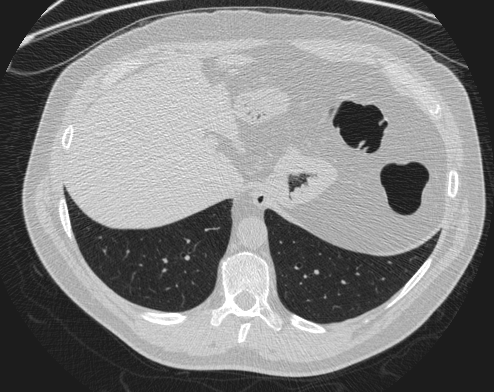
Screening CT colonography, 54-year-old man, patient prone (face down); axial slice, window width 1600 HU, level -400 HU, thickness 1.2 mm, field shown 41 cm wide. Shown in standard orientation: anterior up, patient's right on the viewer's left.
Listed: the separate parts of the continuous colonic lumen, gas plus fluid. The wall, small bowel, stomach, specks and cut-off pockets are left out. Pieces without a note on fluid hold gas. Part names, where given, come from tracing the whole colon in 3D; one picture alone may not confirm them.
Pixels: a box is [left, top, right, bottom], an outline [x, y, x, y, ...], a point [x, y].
Level: about 19 cm above the iliac crests. Colon lumen: 2 pieces.
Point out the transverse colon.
On the patient's left, outline [343, 102, 351, 102, 364, 107, 372, 105, 380, 112, 382, 118, 377, 124, 381, 126, 385, 121, 386, 125, 375, 150, 367, 152, 368, 145, 361, 148, 366, 142, 365, 139, 360, 140, 355, 147, 348, 144, 340, 132, 341, 128, 334, 125, 333, 121], 2.9 cm wide.
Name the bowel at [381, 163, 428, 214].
Descending colon near the left colic (splenic) flexure, 3.1 cm wide.
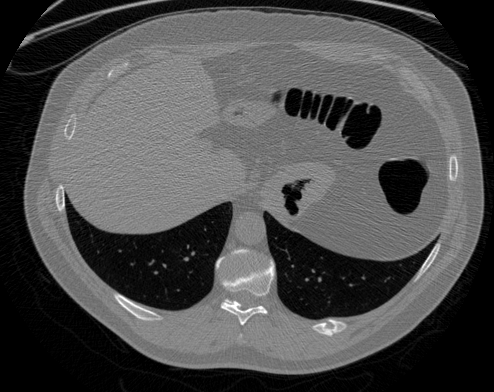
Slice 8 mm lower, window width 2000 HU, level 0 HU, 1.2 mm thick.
Colon lumen: 6 pieces.
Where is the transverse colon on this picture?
On the patient's left, [285, 89, 301, 115], 1.2 cm wide; on the patient's left, [301, 91, 319, 117], 0.8 cm wide; on the patient's left, [319, 95, 332, 123], 0.7 cm wide; on the patient's left, outline [338, 97, 344, 97, 345, 103, 349, 100, 352, 101, 344, 114, 343, 112, 341, 113, 334, 128, 331, 129, 327, 126, 326, 122, 335, 100], 1.0 cm wide; on the patient's left, [342, 104, 380, 147], 2.3 cm wide.
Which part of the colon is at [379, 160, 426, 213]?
Descending colon near the left colic (splenic) flexure, 3.5 cm wide.
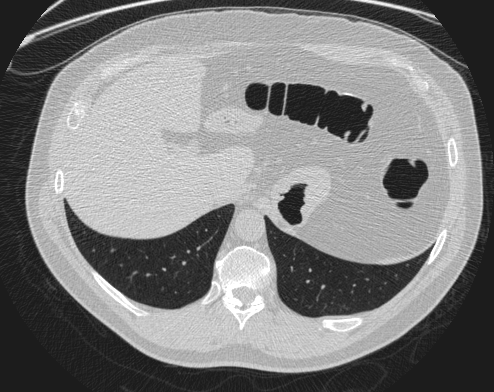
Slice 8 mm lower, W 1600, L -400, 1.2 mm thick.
Colon lumen: 4 pieces.
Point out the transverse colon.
Near the midline, [245, 84, 267, 109], 1.8 cm wide; on the patient's left, [269, 83, 284, 114], 1.1 cm wide; on the patient's left, outline [290, 84, 317, 86, 324, 90, 324, 94, 334, 91, 338, 96, 359, 99, 362, 101, 360, 108, 363, 112, 368, 105, 372, 109, 365, 128, 349, 141, 349, 129, 343, 133, 343, 137, 334, 134, 328, 130, 327, 125, 318, 125, 318, 114, 312, 124, 291, 119, 284, 113], 3.0 cm wide.
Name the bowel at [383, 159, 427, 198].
Descending colon, 2.8 cm wide.